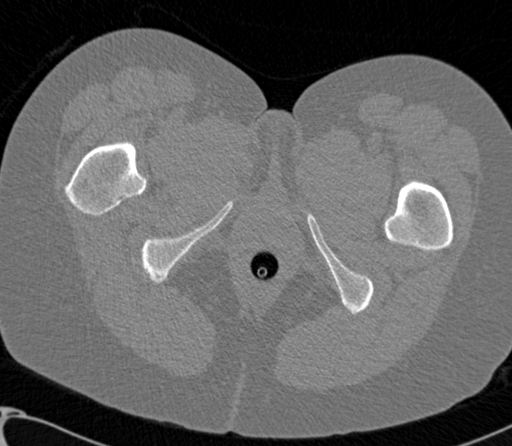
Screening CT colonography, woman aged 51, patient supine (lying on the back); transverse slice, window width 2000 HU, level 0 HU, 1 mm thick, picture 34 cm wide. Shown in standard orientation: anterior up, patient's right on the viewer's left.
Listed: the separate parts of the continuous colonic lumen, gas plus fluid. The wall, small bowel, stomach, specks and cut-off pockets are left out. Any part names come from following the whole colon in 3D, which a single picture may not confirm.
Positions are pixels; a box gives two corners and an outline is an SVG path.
The slice lies about 18 cm below the iliac crests. The open lumen of the colon shows in one place.
Rectum, near the midline, at outline M260 254H269L275 259L277 267L273 275L265 278L267 276L268 269L263 265H260L256 269L255 273L257 276L254 274L251 266L252 262L254 257Z: 0.9 cm wide, gas only.